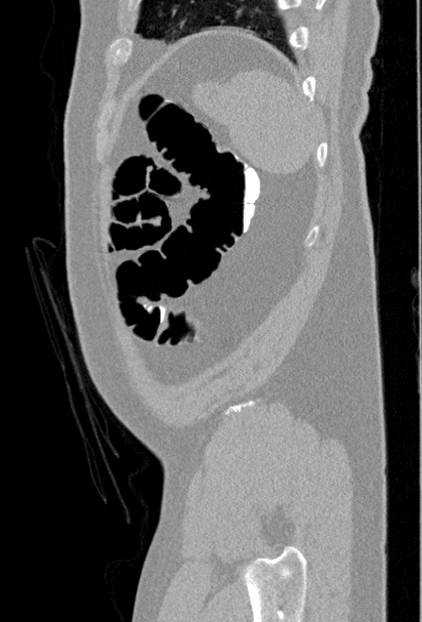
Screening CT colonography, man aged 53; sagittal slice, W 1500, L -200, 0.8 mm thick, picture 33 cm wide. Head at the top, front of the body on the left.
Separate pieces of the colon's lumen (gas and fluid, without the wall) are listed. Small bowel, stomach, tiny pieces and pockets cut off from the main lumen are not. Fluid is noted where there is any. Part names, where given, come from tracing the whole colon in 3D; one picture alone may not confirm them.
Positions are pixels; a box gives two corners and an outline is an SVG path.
The fluid lies against the back wall of the bowel, so the patient is supine (face up).
The plane lies 14 cm left of the midline. 3 separate pieces of colon lumen.
Descending colon near the splenic flexure at outline M170 103L207 130L217 153H229L255 170L259 193L245 232L232 231L230 246L214 248L220 256L207 277L197 283L187 278L178 296L134 297L149 315L159 310L155 333L145 339L122 313L118 267L129 260L141 266L139 257L152 250L166 259L164 242L180 225L191 234V209L211 197L149 137V121Z: 3.8 cm wide, about 5% fluid, tagged bright, near 930 HU, up to 14 mm deep, fluid at x1=242 y1=165 x2=259 y2=232. Descending colon running into the splenic flexure at outline M153 94L161 97L162 100L155 108V110L146 119H143L140 115L139 110L140 102L142 98Z: 1.3 cm wide. Descending colon at outline M170 314L173 317L182 315L184 317V322L188 329L190 330H188L185 334L182 335L179 338V340L175 343H171L172 338L170 336L160 343V336L170 326Z: 1.4 cm wide.